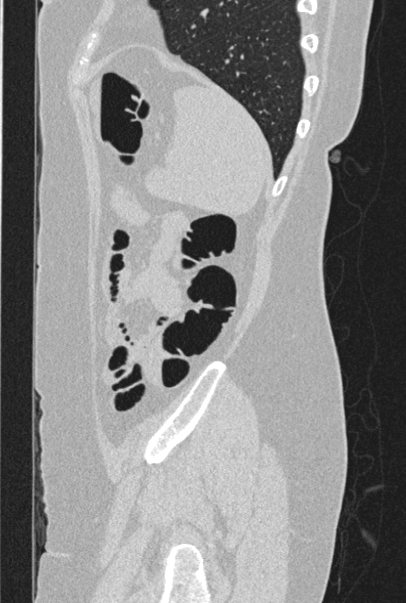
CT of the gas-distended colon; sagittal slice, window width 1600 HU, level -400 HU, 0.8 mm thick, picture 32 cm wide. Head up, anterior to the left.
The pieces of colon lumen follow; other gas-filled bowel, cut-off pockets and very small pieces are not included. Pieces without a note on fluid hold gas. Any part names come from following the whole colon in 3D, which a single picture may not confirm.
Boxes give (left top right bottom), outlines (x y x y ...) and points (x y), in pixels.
Position: prone, as the fluid layers on the front side.
The plane lies 12 cm left of the midline. The open lumen of the colon shows in 5 places.
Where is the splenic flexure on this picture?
(88 73 141 153), 3.1 cm wide, about 20% fluid, not tagged, about 30 HU, up to 12 mm deep, fluid at (88 79 102 135); (138 100 148 118), 0.7 cm wide.
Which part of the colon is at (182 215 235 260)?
Descending colon, 2.8 cm wide.
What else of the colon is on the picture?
Descending colon near the sigmoid colon, outline (208 266 217 266 231 275 234 305 220 309 230 311 230 315 221 322 220 330 201 352 186 355 177 346 178 353 162 348 164 360 177 358 188 365 183 378 166 386 150 376 147 352 173 322 182 324 188 311 198 314 202 308 215 308 202 298 194 301 188 294 193 279), 2.8 cm wide, about 15% fluid, not tagged, about 40 HU, up to 14 mm deep, fluid at (146 333 163 383).
Descending colon, (171 255 194 269), 0.8 cm wide, about 65% fluid, not tagged, about 30 HU, up to 9 mm deep, fluid at (171 255 182 269).